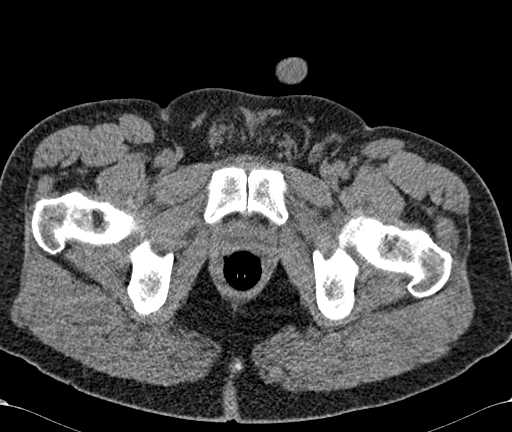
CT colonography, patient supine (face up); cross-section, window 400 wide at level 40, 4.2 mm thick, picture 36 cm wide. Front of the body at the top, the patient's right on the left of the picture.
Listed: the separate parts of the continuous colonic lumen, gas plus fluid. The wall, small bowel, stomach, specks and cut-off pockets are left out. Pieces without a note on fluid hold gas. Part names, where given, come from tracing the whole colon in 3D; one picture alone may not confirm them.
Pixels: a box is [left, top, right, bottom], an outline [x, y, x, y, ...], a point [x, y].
Height: about 17 cm below the top of the iliac crests. One piece of colon lumen.
1. Rectum, near the midline: [225, 255, 259, 286]; 2.2 cm wide.